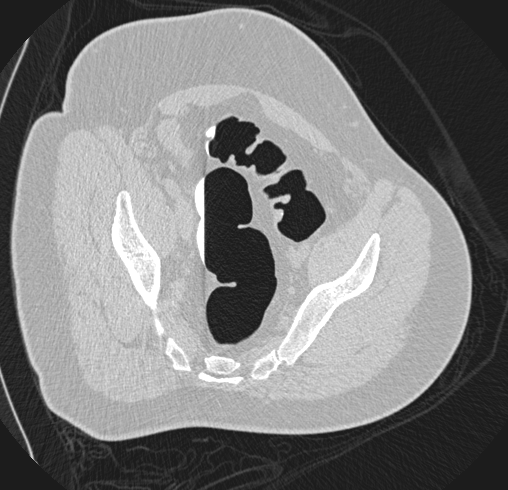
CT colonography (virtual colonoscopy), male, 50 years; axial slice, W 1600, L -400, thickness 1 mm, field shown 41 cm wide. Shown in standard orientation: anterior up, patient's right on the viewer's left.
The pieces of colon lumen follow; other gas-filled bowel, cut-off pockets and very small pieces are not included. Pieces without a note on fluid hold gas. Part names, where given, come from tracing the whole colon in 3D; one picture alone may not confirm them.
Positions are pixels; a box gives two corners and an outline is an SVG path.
Position: in right lateral decubitus (on the right side), as the fluid layers on the right side.
Height: about 10 cm below the top of the iliac crests. The open lumen of the colon shows in 3 places.
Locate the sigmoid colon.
Sigmoid colon near the rectum, near the midline, x1=195 y1=167 x2=276 y2=343, 4.4 cm wide, about 5% fluid, tagged bright, near 860 HU, up to 8 mm deep, fluid at x1=195 y1=180 x2=204 y2=250; near the midline, outline M230 117L236 118L239 122L252 123L259 130L254 136V141L245 148L246 155L251 154L258 144L269 141L285 156L284 161L275 170L263 174L257 172L253 163L249 166L236 164L233 153L224 162L212 156L209 144L215 137L217 125Z, 2.7 cm wide, gas-filled; some tagged residue lies along the wall; on the patient's left, outline M293 170L301 171L305 181L304 189L316 197L325 215L322 223L299 241L280 231L278 223L282 220L284 210L274 207L279 202L288 203L291 195L285 193L269 197L264 191L267 186L276 184L282 176Z, 3.1 cm wide.
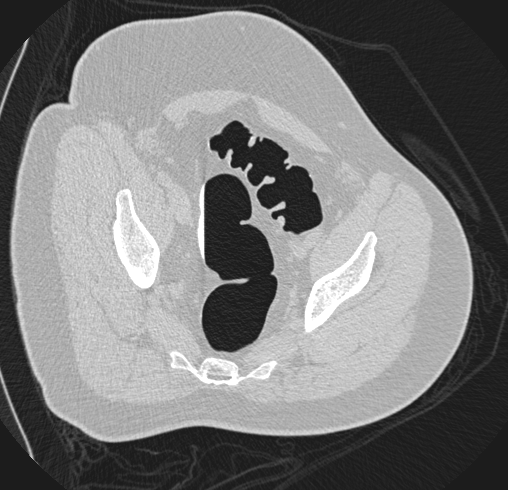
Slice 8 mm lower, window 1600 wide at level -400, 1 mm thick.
Colon lumen: 2 pieces.
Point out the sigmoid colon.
Sigmoid colon near the rectum, near the midline, x1=198 y1=174 x2=276 y2=351, 5.0 cm wide, a little fluid, tagged bright, near 840 HU, up to 6 mm deep, fluid at x1=198 y1=191 x2=204 y2=239; near the midline, outline M233 121L251 134L247 141L249 147L257 137L260 142L264 138L271 140L286 151L283 160L286 170L292 166L306 170L311 191L319 202L318 224L298 233L285 230V217L280 214L273 218L272 213L284 209L286 202L281 200L267 208L257 196L258 190L272 184L275 177L266 174L254 185L247 175L253 166L251 162L243 170L240 166L233 167L231 148L222 158L211 148V138Z, 2.9 cm wide.
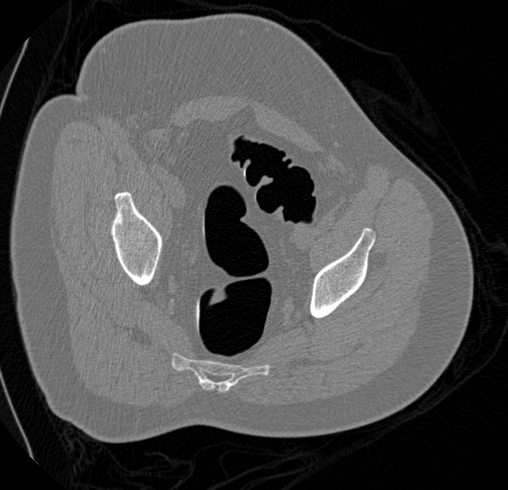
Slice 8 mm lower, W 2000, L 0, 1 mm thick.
3 separate pieces of colon lumen.
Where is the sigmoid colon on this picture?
Sigmoid colon near the rectum, near the midline, x1=205 y1=186 x2=268 y2=276, 4.0 cm wide; near the midline, outline M241 136L245 141L283 151L285 154L281 160L291 161L287 165L289 169L296 166L306 170L313 183L310 194L315 198L309 222L285 220L282 205L272 212L260 207L257 192L274 179L263 174L255 185L248 182L246 170L251 160L247 158L241 167L239 160L232 159L235 141Z, 3.2 cm wide.
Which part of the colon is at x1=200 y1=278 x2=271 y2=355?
Upper rectum or lowest sigmoid colon, 4.4 cm wide.